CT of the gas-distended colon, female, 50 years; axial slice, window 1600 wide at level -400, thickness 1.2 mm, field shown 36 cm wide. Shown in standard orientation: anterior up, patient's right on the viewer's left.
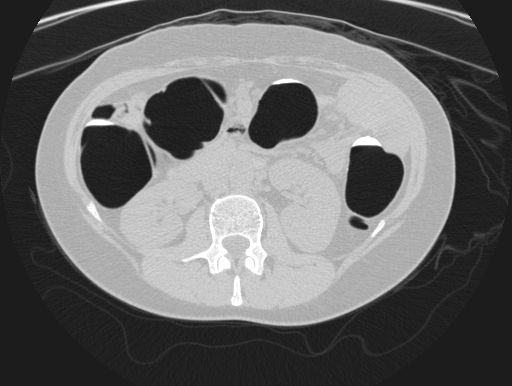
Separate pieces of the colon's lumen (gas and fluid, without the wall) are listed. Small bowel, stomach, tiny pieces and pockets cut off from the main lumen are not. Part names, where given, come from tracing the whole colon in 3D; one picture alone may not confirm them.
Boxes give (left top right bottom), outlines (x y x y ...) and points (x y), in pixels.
The fluid lies against the anterior wall of the bowel, so the patient is prone.
Height: about 7 cm above the top of the iliac crests. 6 separate pieces of colon lumen.
1. Ascending colon near the right colic (hepatic) flexure, on the patient's right: (81 120 151 207); 4.7 cm wide; a little fluid, tagged (810 HU), up to 5 mm deep, fluid at (87 120 111 126).
2. Transverse colon near the right colic (hepatic) flexure, on the patient's right: (144 78 222 158); 4.3 cm wide; filled with gas.
3. Transverse colon, near the midline: (206 81 224 100); 0.6 cm wide; gas-filled, no fluid.
4. Transverse colon, on the patient's left: (249 79 316 147); 3.9 cm wide; under 5% fluid, tagged bright, near 990 HU, up to 4 mm deep, fluid at (274 79 296 84).
5. Descending colon, on the patient's left: (346 137 402 216); 3.7 cm wide; about 5% fluid, contrast-tagged, about 1420 HU, up to 8 mm deep, fluid at (352 137 380 147).
6. Descending colon, on the patient's left: (351 218 367 228); 0.6 cm wide; gas only.